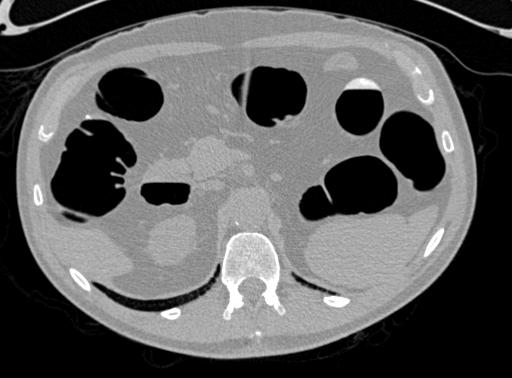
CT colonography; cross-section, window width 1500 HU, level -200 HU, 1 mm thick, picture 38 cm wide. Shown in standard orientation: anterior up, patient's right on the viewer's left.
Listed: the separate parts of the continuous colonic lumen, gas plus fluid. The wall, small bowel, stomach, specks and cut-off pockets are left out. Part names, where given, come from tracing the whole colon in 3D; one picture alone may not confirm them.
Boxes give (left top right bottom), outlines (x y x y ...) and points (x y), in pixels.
Patient prone (lying on the front): fluid settles along the front wall.
Level: about 15 cm above the top of the iliac crests. Colon lumen: 7 pieces.
1. Colon, on the patient's right: (51 120 135 215); 4.2 cm wide; gas-filled, no fluid.
2. Colon, on the patient's right: (96 68 162 120); 3.4 cm wide; gas-filled, no fluid.
3. Colon, near the midline: (232 74 243 100); 0.6 cm wide; filled with gas.
4. Colon, near the midline: (246 67 306 126); 3.7 cm wide; gas only.
5. Colon, on the patient's left: (300 156 396 219); 4.0 cm wide; gas only.
6. Colon, on the patient's left: (336 78 382 134); 3.4 cm wide; about 15% fluid, tagged (400 HU), up to 10 mm deep, fluid at (345 78 378 90).
7. Colon, on the patient's left: (380 112 444 190); 3.9 cm wide; no fluid.